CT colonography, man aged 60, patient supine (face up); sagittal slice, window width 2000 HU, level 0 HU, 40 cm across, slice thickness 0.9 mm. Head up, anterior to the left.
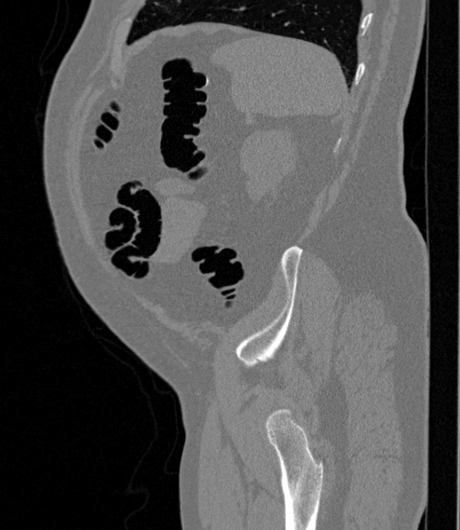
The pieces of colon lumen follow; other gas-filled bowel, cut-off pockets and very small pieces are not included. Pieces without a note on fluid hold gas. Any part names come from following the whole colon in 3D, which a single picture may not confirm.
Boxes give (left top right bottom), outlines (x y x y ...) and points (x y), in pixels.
The plane lies 11 cm left of the midline. 4 separate pieces of colon lumen.
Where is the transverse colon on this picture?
(97 125 110 142), 1.0 cm wide; (101 113 117 128), 0.9 cm wide.
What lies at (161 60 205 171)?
Descending colon near the left colic (splenic) flexure, 2.6 cm wide.
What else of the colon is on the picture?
Sigmoid-descending junction, outline (204 247 216 247 213 251 214 253 218 253 224 249 234 251 235 256 230 258 228 262 230 264 238 262 241 265 241 278 232 284 216 287 209 280 215 276 216 272 214 270 209 272 201 271 200 265 206 259 202 258 195 261 192 258 194 251), 1.9 cm wide.